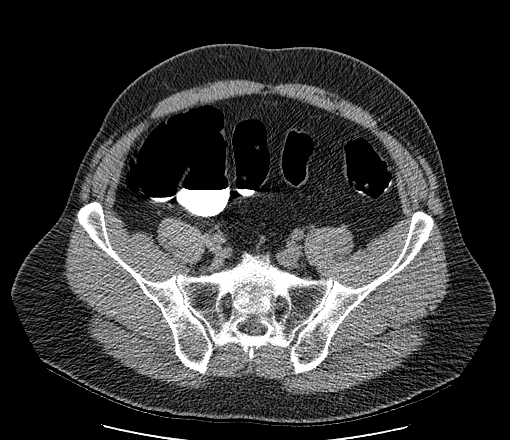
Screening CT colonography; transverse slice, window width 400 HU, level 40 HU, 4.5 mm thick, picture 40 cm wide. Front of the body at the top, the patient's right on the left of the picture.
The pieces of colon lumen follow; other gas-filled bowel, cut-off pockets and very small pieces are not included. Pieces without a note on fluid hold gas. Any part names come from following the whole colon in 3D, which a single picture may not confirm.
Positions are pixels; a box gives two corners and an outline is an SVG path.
The fluid lies against the posterior wall of the bowel, so the patient is supine (face up).
The slice lies about 6 cm below the iliac crests. Colon lumen: 4 pieces.
Stretch from the ascending colon to the cecum, on the patient's right, at x1=141 y1=106 x2=228 y2=215: 3.6 cm wide, 20% of it is fluid, tagged (1570 HU), up to 23 mm deep, fluid at x1=182 y1=186 x2=228 y2=215 and x1=151 y1=195 x2=172 y2=200. Sigmoid colon, near the midline, at x1=233 y1=122 x2=267 y2=188: 1.8 cm wide, gas, with bright residue at its wall. Sigmoid colon, on the patient's left, at x1=283 y1=132 x2=312 y2=183: 1.9 cm wide. Junction of the sigmoid and descending colon, on the patient's left, at outline M359 141L365 142L378 157L380 164L385 166V178L389 179L381 191L376 194L366 192L372 186L366 180L362 181L360 189L357 188L358 182L349 175L346 147L352 142V146L357 148L360 145Z: 2.5 cm wide.